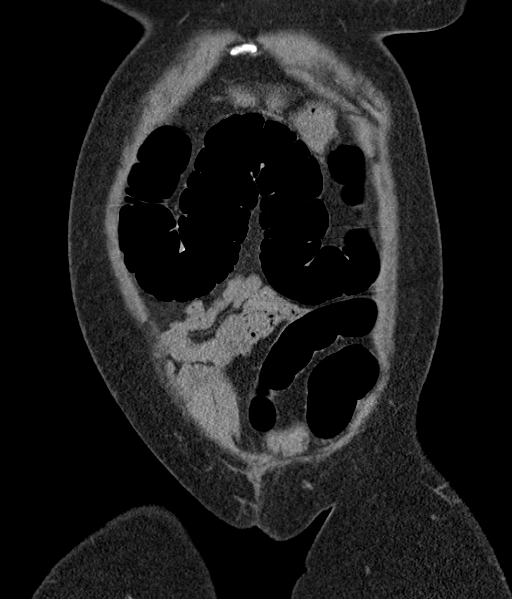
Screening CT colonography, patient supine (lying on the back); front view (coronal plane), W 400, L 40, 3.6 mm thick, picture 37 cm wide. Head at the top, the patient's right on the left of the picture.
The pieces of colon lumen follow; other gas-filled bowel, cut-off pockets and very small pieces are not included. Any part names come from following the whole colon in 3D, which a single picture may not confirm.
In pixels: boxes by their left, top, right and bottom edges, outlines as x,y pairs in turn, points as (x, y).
The open lumen of the colon shows in 6 places.
Transverse colon, across the midline, at outline (247,114,262,118,263,131,267,122,286,127,294,135,291,144,302,143,305,157,317,164,320,191,302,202,319,200,327,222,320,237,305,240,319,244,299,268,309,268,330,247,350,261,344,248,360,237,376,261,365,288,311,303,272,284,261,259,263,241,273,239,265,234,272,227,263,226,261,215,271,212,262,200,277,192,260,192,264,161,255,175,248,171,254,205,237,206,248,217,243,238,231,239,238,245,236,260,210,289,192,298,162,299,129,267,121,209,165,208,174,225,164,233,175,231,176,253,182,254,187,249,179,220,190,213,180,207,181,197,191,188,191,175,203,173,195,164,203,148,211,151,206,136,228,118): 4.0 cm wide, no fluid. Hepatic flexure, on the patient's right, at (l=129, t=127, r=189, b=201): 3.2 cm wide, no fluid. Sigmoid colon, near the midline, at (l=251, t=400, r=273, b=427): 1.6 cm wide, gas-filled, no fluid. Sigmoid colon, on the patient's left, at outline (349,301,372,304,374,316,366,331,337,332,325,346,311,351,308,360,282,388,270,387,262,381,264,365,285,330,310,313): 2.5 cm wide, filled with gas. Sigmoid colon, on the patient's left, at (l=308, t=347, r=376, b=434): 3.7 cm wide, no fluid. Left colic (splenic) flexure running into the transverse colon, on the patient's left, at (l=331, t=147, r=360, b=181): 1.9 cm wide, gas only.